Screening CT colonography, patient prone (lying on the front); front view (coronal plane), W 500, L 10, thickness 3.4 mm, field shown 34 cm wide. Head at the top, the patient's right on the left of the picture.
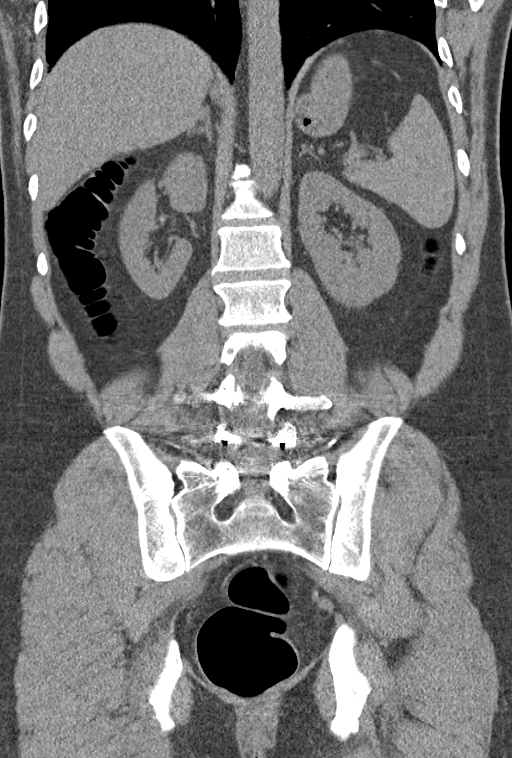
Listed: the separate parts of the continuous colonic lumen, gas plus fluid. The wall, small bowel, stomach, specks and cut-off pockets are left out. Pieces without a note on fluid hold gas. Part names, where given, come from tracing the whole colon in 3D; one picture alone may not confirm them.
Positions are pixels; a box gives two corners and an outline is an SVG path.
The open lumen of the colon shows in 7 places.
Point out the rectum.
Near the midline, x1=198 y1=608 x2=295 y2=694, 4.9 cm wide; rectum near the sigmoid colon, near the midline, outline M250 570L265 572L270 586L285 601L286 608L283 611H270L269 609L243 605L232 600L229 594L231 583L238 575Z, 2.3 cm wide.
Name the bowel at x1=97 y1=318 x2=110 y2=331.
Ascending colon, 0.8 cm wide.
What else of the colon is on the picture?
Ascending colon near the right colic (hepatic) flexure, on the patient's right, outline M80 188L105 211L103 217L97 218V229L87 226L93 236L85 235L83 238L92 243L91 248L81 243H64L74 250L89 253V257L102 268L103 280L99 285L81 293L75 291L64 270L48 227L51 213Z, 2.5 cm wide.
Ascending colon, on the patient's right, x1=83 y1=290 x2=101 y2=301, 0.5 cm wide.
Ascending colon near the right colic (hepatic) flexure, on the patient's right, x1=87 y1=178 x2=110 y2=199, 0.7 cm wide.
Right colic (hepatic) flexure running into the ascending colon, on the patient's right, x1=103 y1=163 x2=121 y2=182, 0.8 cm wide.